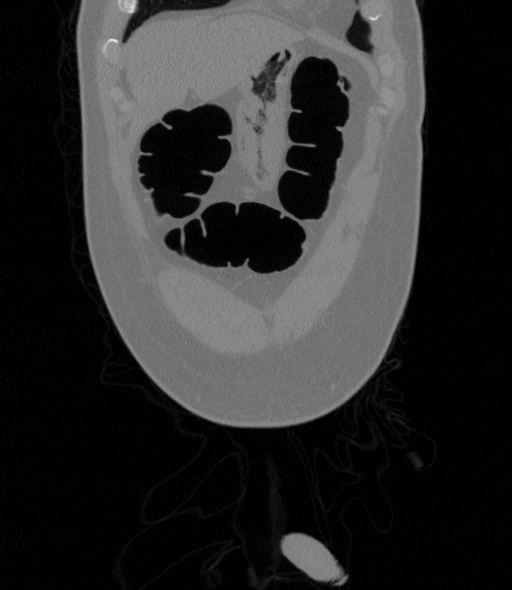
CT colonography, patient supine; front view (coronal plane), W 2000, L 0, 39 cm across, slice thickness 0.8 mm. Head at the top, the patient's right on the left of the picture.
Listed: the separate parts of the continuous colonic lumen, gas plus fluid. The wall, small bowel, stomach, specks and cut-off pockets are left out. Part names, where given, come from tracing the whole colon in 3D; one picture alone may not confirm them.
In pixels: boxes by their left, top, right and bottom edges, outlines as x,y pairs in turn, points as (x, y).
4 separate pieces of colon lumen.
Transverse colon near the hepatic flexure, on the patient's right, at (l=139, t=105, r=230, b=217): 4.0 cm wide, no fluid. Transverse colon, on the patient's right, at (l=165, t=229, r=180, b=251): 1.0 cm wide, gas-filled, no fluid. Transverse colon, across the midline, at (l=184, t=202, r=304, b=272): 4.1 cm wide, filled with gas. Transverse colon, on the patient's left, at (l=279, t=57, r=347, b=218): 3.5 cm wide, gas-filled, no fluid.